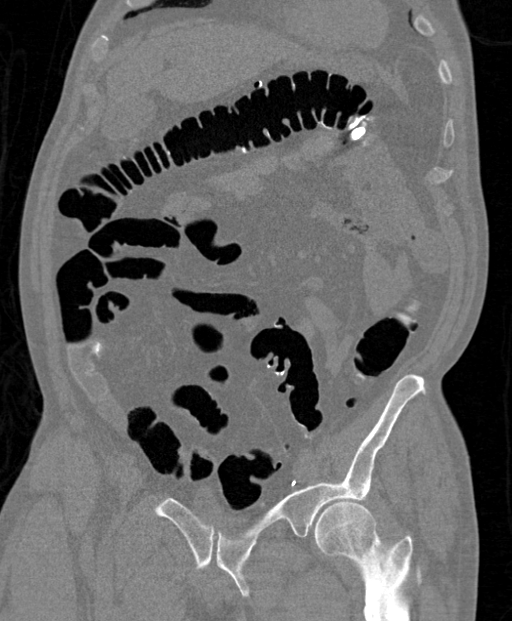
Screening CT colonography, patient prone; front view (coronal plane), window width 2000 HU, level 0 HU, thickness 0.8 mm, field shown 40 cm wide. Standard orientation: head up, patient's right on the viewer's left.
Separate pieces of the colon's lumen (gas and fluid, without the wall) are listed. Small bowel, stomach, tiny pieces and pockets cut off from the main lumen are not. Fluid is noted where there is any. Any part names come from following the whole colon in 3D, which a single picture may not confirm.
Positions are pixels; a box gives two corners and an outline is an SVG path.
The open lumen of the colon shows in 12 places.
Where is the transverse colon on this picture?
On the patient's right, outline M81 189L89 191L93 196L100 194L115 204L109 216H102L99 219V223L91 231L86 229L80 218L65 215L59 208V201L66 191L76 190L79 196L82 197L85 193Z, 2.2 cm wide; on the patient's right, x1=83 y1=175 x2=114 y2=193, 0.6 cm wide; on the patient's right, outline M110 165L116 166L129 183L130 188H128L121 180L119 181L126 194L120 192L102 172L104 169H106L111 173L112 171L109 167Z, 1.0 cm wide; on the patient's right, outline M124 161H131L135 165L143 179L142 182H134L121 165V163Z, 0.9 cm wide; on the patient's right, x1=135 y1=153 x2=150 y2=175, 0.6 cm wide; on the patient's right, x1=145 y1=148 x2=160 y2=172, 0.5 cm wide; on the patient's right, x1=154 y1=143 x2=168 y2=167, 0.5 cm wide; across the midline, outline M316 71L327 74V90L332 75L346 79L347 90L363 89L356 110L368 101L371 108L364 114L370 119L358 124L366 129L360 137L351 138L347 119L338 127L340 110L327 125L324 105L319 120L310 109L313 128L304 126L299 109L300 129L283 117L289 133L280 132L278 140L264 126L266 145L256 147L249 138L247 148L237 143L175 163L164 137L175 126L181 129L184 120L194 118L202 129V112L214 116L221 106L238 115L235 104L243 96L250 99L263 89L267 97L268 84L280 77L289 79L294 92V75L305 72L310 81Z, 2.9 cm wide, 5% of it is fluid, contrast-tagged, about 1790 HU, fluid at x1=347 y1=111 x2=370 y2=139.
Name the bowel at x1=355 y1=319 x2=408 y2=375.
Sigmoid colon, 3.0 cm wide, gas, with bright residue at its wall.
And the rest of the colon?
Sigmoid colon, on the patient's right, outline M188 385L201 387L210 399L215 402V408L219 410V414L226 416L225 424L215 432L208 430L207 425L203 426L188 408L175 403L174 396L176 391L182 386Z, 1.9 cm wide.
Sigmoid colon, near the midline, outline M258 451L262 456L269 458L274 469L278 463L280 465L264 478L256 477L251 473L248 480L251 484L259 486L258 497L241 508L233 507L234 505L224 494L218 472L219 467L228 456L232 455L236 458L243 456L251 461L256 458L253 453Z, 2.4 cm wide.
Sigmoid colon, on the patient's left, outline M280 318L292 331L303 337L310 350L311 371L317 383V401L313 407L321 417L318 424L309 430L296 418L291 407L290 395L295 386L286 382L284 391L278 389L287 378L290 359L285 357L283 369L277 370L279 356L272 350L258 358L251 353L252 341L261 331L283 328L281 323H277Z, 2.3 cm wide, gas-filled; some tagged residue lies along the wall.